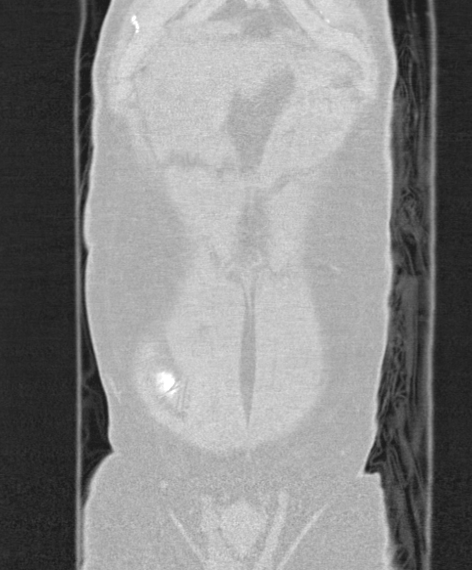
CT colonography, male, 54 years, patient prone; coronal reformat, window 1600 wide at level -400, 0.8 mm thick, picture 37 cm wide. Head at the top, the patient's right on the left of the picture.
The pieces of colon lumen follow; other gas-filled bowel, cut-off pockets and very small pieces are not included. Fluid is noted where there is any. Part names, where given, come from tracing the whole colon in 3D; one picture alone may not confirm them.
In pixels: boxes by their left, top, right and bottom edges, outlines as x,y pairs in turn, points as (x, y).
Colon lumen: one piece.
1. Colon, on the patient's right: (l=162, t=375, r=173, b=389); 0.8 cm wide; fluid-filled, almost no gas, contrast-tagged, about 560 HU.